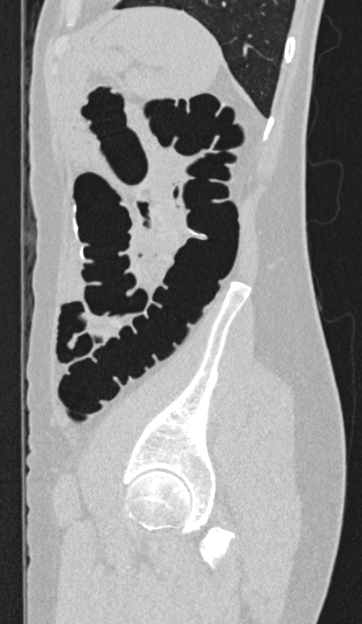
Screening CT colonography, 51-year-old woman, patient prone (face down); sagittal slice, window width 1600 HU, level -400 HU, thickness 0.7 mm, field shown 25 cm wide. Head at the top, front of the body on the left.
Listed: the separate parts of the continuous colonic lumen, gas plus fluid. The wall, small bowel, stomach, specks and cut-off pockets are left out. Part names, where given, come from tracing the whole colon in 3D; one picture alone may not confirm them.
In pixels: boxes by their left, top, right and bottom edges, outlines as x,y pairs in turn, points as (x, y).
The plane lies 8 cm left of the midline. 3 separate pieces of colon lumen.
| Part | Place | Width | Content |
| --- | --- | --- | --- |
| stretch from the sigmoid colon to the descending colon | outline (203,94,219,103,215,117,230,108,231,123,242,133,238,145,224,150,235,157,223,164,229,177,207,179,228,192,210,202,230,201,237,212,232,265,197,319,185,323,183,339,171,343,171,353,161,360,152,353,150,367,144,365,137,377,128,375,124,384,113,375,116,394,98,399,99,409,75,419,59,396,70,366,86,358,97,363,94,352,110,338,119,340,124,327,136,335,134,318,147,320,151,304,162,308,153,295,158,287,169,287,164,279,179,249,191,238,208,239,188,226,191,210,183,193,196,177,188,167,222,151,214,149,220,135,208,148,184,155,175,148,177,135,168,145,160,143,145,114,146,104,156,100,173,100,175,108,183,100,189,114,191,98) | 3.4 cm | no fluid |
| transverse colon | outline (89,172,106,181,120,198,118,204,128,213,128,246,117,255,127,256,129,262,123,273,131,274,135,280,124,294,130,297,138,289,146,294,145,305,138,312,109,315,106,310,96,314,85,299,87,286,103,283,84,279,85,263,95,261,81,257,80,248,90,244,74,231,75,181) | 3.4 cm | a little fluid, tagged (550 HU), up to 4 mm deep, fluid at (l=74, t=224, r=79, b=237) and (l=80, t=247, r=84, b=258) |
| splenic flexure running into the transverse colon | outline (100,87,109,88,111,94,122,98,125,127,134,133,144,153,146,171,137,183,129,184,117,175,101,149,96,133,90,128,91,119,82,114,91,92) | 2.5 cm | gas-filled, no fluid |